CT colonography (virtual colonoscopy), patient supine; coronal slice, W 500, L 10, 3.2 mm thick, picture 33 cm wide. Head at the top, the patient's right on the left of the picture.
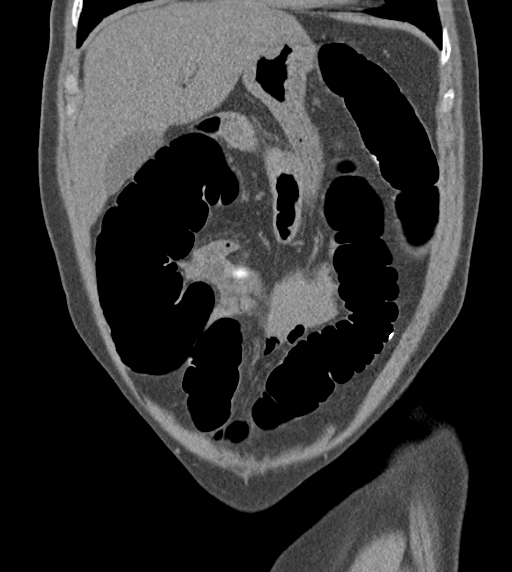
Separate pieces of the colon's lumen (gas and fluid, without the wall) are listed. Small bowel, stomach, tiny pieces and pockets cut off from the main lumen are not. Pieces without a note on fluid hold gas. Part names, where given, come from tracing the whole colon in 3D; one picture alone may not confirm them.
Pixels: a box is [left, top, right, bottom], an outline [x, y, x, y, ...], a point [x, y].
The open lumen of the colon shows in 6 places.
1. Loop of colon, on the patient's right: outline [194, 134, 216, 145, 235, 194, 225, 201, 222, 188, 211, 202, 205, 181, 199, 199, 206, 215, 198, 230, 186, 228, 193, 238, 190, 248, 178, 258, 166, 253, 161, 265, 174, 264, 171, 273, 180, 277, 174, 307, 190, 286, 202, 284, 212, 293, 211, 308, 178, 364, 143, 371, 125, 363, 105, 315, 98, 240, 107, 212, 120, 206, 118, 198, 129, 185, 139, 184, 135, 176, 143, 166, 150, 160, 159, 164, 162, 149]; 4.7 cm wide.
2. Loop of colon, on the patient's right: [184, 319, 240, 429]; 2.8 cm wide.
3. Loop of colon, near the midline: [230, 425, 245, 438]; 0.8 cm wide.
4. Loop of colon, near the midline: outline [264, 394, 266, 394, 285, 417, 284, 419, 279, 419, 276, 423, 272, 424, 271, 426, 262, 426, 256, 421, 254, 416, 254, 408, 260, 399, 263, 402, 265, 401]; 1.5 cm wide.
5. Loop of colon, on the patient's left: outline [343, 178, 364, 182, 377, 201, 377, 238, 396, 287, 395, 295, 382, 301, 394, 304, 396, 316, 362, 369, 353, 368, 344, 381, 327, 369, 330, 392, 292, 416, 267, 389, 269, 377, 310, 335, 321, 337, 328, 327, 338, 332, 341, 322, 355, 324, 350, 318, 355, 313, 340, 294, 343, 282, 334, 260, 340, 247, 357, 240, 338, 241, 344, 228, 332, 226, 326, 212, 328, 192]; 3.3 cm wide.
6. Loop of colon, on the patient's left: outline [331, 44, 349, 48, 381, 69, 407, 102, 425, 134, 437, 169, 436, 180, 430, 185, 437, 197, 435, 218, 422, 238, 411, 236, 398, 209, 398, 197, 404, 191, 384, 177, 381, 161, 367, 146, 345, 96, 332, 89, 325, 79, 320, 54]; 3.6 cm wide.